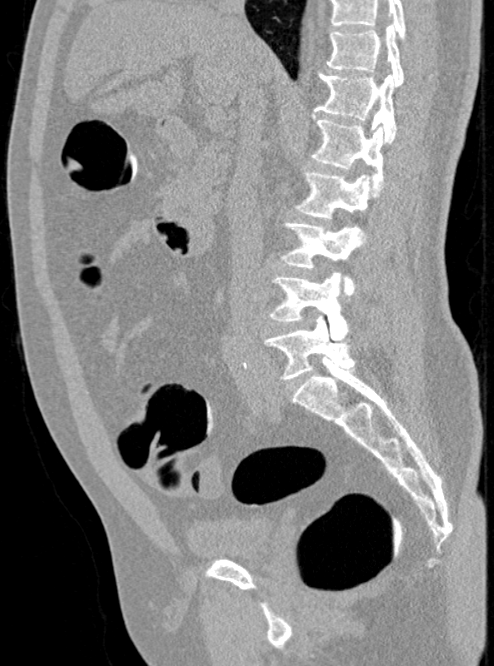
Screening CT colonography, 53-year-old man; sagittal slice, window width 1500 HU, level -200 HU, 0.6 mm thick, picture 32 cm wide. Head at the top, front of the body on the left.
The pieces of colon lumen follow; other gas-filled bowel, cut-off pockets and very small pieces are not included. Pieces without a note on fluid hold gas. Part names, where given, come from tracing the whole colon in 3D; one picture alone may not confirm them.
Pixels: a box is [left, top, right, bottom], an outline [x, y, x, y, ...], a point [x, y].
The fluid lies against the posterior wall of the bowel, so the patient is supine (face up).
The plane lies 2 cm right of the midline. 6 separate pieces of colon lumen.
| Part | Place | Width | Content |
| --- | --- | --- | --- |
| right colic (hepatic) flexure | [62, 120, 136, 189] | 3.1 cm | fluid fills about 5%, contrast-tagged, about 430 HU, up to 8 mm deep, fluid at [124, 149, 136, 179] |
| transverse colon | [81, 267, 99, 284] | 1.0 cm | gas |
| cecum | outline [168, 384, 181, 386, 186, 393, 193, 391, 208, 402, 212, 417, 210, 433, 195, 445, 160, 457, 159, 453, 168, 446, 159, 442, 161, 432, 157, 430, 143, 465, 129, 466, 121, 455, 118, 439, 132, 424, 142, 425, 150, 399] | 3.4 cm | 5% of it is fluid, tagged bright, near 300 HU, up to 5 mm deep, fluid at [205, 402, 212, 436] |
| cecum | [161, 464, 176, 485] | 0.7 cm | gas |
| sigmoid colon near the rectum | [232, 447, 324, 504] | 3.3 cm | gas |
| rectum | [298, 494, 401, 589] | 5.0 cm | 5% of it is fluid, tagged (520 HU), up to 8 mm deep, fluid at [390, 517, 401, 556] |